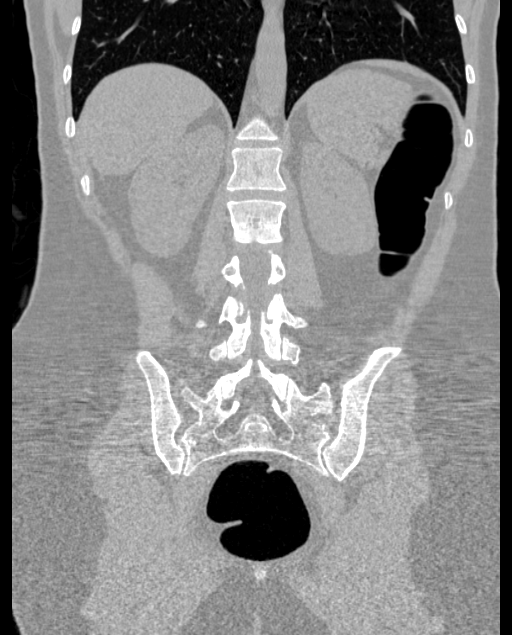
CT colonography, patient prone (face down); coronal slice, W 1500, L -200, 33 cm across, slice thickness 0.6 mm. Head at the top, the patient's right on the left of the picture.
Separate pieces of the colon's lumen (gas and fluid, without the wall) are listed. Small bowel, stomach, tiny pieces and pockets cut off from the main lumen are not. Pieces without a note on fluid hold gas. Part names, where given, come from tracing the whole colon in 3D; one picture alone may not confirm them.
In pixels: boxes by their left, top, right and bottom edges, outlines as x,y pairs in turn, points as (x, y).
The open lumen of the colon shows in 3 places.
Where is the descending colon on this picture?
On the patient's left, outline (419,104,444,107,450,118,452,146,440,183,434,187,431,198,425,195,422,199,427,206,420,243,413,252,402,253,380,247,375,190,393,150,405,140,403,125,410,110), 3.6 cm wide; on the patient's left, (l=380, t=254, r=407, b=275), 1.2 cm wide.
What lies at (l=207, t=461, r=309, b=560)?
Rectum, 4.2 cm wide.